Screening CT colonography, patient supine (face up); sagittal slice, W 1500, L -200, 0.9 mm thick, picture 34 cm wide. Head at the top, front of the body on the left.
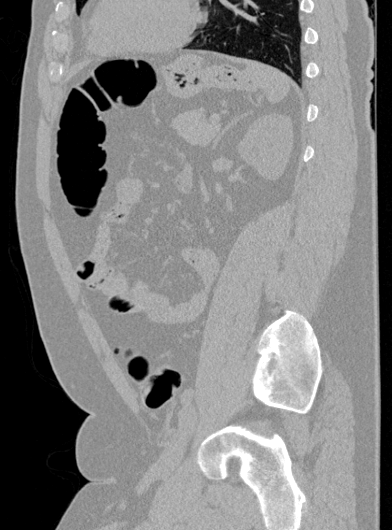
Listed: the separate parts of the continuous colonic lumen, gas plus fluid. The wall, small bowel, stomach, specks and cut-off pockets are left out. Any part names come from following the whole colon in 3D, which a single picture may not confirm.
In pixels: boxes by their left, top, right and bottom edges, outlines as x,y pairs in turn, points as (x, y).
The plane lies 6 cm left of the midline. Colon lumen: 6 pieces.
1. Transverse colon: (l=57, t=89, r=106, b=207); 3.6 cm wide; gas-filled, no fluid.
2. Transverse colon: (l=75, t=208, r=90, b=215); 0.6 cm wide; gas only.
3. Transverse colon near the left colic (splenic) flexure: outline (88,79,92,79,95,85,108,101,110,106,101,110,92,96,82,87); 0.9 cm wide; gas-filled, no fluid.
4. Left colic (splenic) flexure: (l=95, t=60, r=155, b=105); 3.0 cm wide; gas-filled, no fluid.
5. Sigmoid colon: (l=129, t=357, r=147, b=379); 1.5 cm wide; gas only.
6. Sigmoid colon near the descending colon: outline (166,370,170,370,178,374,179,384,177,386,173,383,171,384,169,397,160,405,157,407,149,407,146,403,146,399,152,390,154,380,161,376); 1.6 cm wide; gas only.